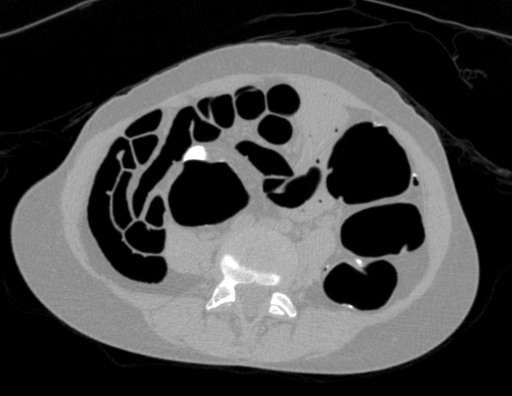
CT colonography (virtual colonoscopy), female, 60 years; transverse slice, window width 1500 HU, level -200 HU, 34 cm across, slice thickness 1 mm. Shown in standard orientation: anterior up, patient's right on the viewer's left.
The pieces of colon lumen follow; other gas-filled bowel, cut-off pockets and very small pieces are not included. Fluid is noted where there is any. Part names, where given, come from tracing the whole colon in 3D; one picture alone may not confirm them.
Pixels: a box is [left, top, right, bottom], an outline [x, y, x, y, ...], a point [x, y].
The fluid lies against the anterior wall of the bowel, so the patient is prone.
Height: about 1 cm above the iliac crests. The open lumen of the colon shows in 4 places.
Colonic loop, on the patient's right, at [169, 146, 247, 225]: 4.0 cm wide, about 5% fluid, contrast-tagged, about 1020 HU, up to 11 mm deep, fluid at [184, 146, 206, 162]. Colonic loop, on the patient's left, at [324, 260, 396, 309]: 2.4 cm wide. Colonic loop, on the patient's left, at [327, 123, 409, 203]: 4.7 cm wide. Colonic loop, on the patient's left, at [341, 204, 423, 256]: 3.2 cm wide.